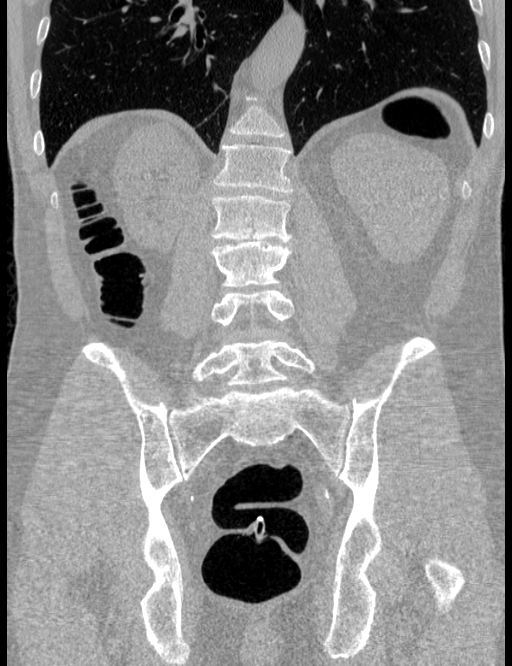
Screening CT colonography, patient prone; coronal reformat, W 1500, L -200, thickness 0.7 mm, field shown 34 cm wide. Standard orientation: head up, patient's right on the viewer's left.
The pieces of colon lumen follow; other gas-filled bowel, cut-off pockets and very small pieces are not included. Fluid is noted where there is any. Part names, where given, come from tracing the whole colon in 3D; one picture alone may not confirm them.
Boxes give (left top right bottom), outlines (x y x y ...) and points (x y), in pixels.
The open lumen of the colon shows in 7 places.
Right colic (hepatic) flexure running into the ascending colon, on the patient's right, at (74 190 94 206): 0.9 cm wide. Ascending colon near the right colic (hepatic) flexure, on the patient's right, at (78 204 101 217): 0.5 cm wide. Ascending colon near the right colic (hepatic) flexure, on the patient's right, at outline (105 218 112 218 114 220 115 223 112 228 120 229 122 241 115 246 106 247 102 250 90 253 85 247 96 236 90 235 82 239 80 229): 1.4 cm wide. Ascending colon, on the patient's right, at (95 253 142 317): 2.6 cm wide. Rectum, near the midline, at (202 534 299 601): 4.0 cm wide. Rectum near the sigmoid colon, near the midline, at outline (256 465 275 470 286 466 294 468 300 476 300 489 287 500 238 501 232 507 236 511 281 508 299 515 306 526 307 537 298 552 279 535 269 535 262 514 246 527 235 528 223 528 213 517 217 491 228 479): 2.4 cm wide. Descending colon near the left colic (splenic) flexure, on the patient's left, at (383 98 448 137): 2.4 cm wide.